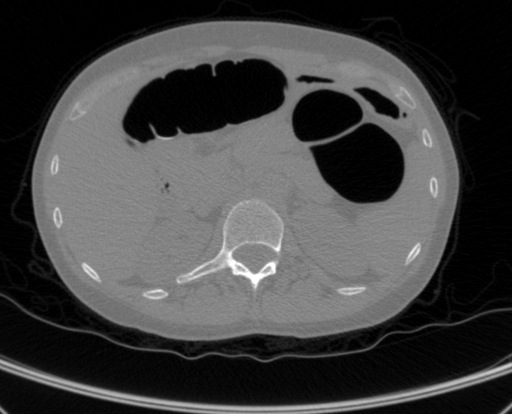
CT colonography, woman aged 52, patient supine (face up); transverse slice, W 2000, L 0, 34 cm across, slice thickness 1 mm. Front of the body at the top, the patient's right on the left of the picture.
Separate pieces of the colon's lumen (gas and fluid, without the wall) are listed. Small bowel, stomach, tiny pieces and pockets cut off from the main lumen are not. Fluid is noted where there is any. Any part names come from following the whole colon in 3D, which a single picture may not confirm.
In pixels: boxes by their left, top, right and bottom edges, outlines as x,y pairs in turn, points as (x, y).
The slice lies about 12 cm above the top of the iliac crests. The open lumen of the colon shows in 3 places.
1. Transverse colon running into the hepatic flexure, on the patient's right: (l=124, t=60, r=285, b=141); 4.0 cm wide.
2. Splenic flexure, on the patient's left: (l=293, t=90, r=361, b=140); 3.1 cm wide.
3. Descending colon running into the splenic flexure, on the patient's left: (l=312, t=124, r=402, b=201); 4.7 cm wide.
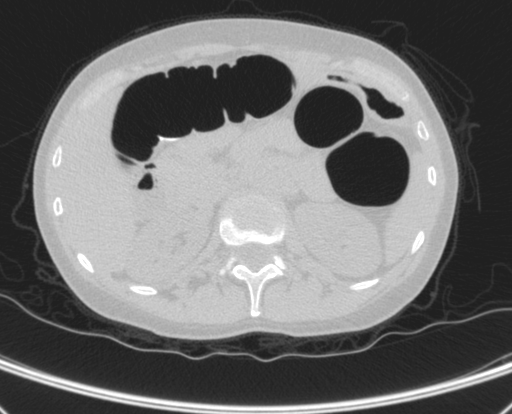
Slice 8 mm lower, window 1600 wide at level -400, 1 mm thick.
The open lumen of the colon shows in 3 places.
1. Transverse colon running into the hepatic flexure, on the patient's right: outline (259,55,276,60,290,72,290,97,279,108,260,117,245,111,240,121,233,121,223,107,223,122,219,126,207,130,192,127,179,136,157,134,148,157,141,160,114,145,112,132,118,106,135,82,158,73,168,78,169,71,175,68,202,66,210,67,216,79,222,65,232,68,243,57); 3.9 cm wide; gas, with bright residue at its wall.
2. Splenic flexure, on the patient's left: (l=295, t=87, r=362, b=146); 3.7 cm wide.
3. Descending colon running into the splenic flexure, on the patient's left: (l=326, t=133, r=408, b=205); 4.5 cm wide.
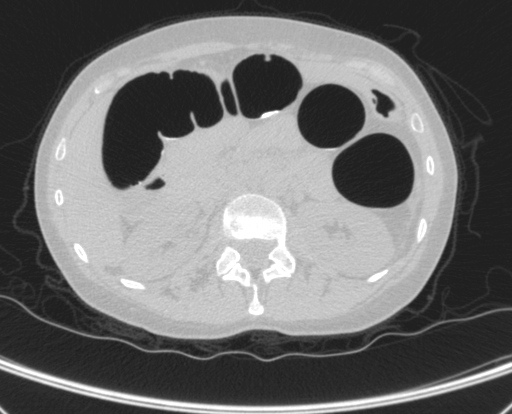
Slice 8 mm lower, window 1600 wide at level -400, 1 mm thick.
5 separate pieces of colon lumen.
1. Hepatic flexure running into the ascending colon, on the patient's right: outline (177,71,203,75,211,81,222,110,220,118,201,126,191,110,189,119,193,127,187,133,168,136,158,130,161,149,152,168,134,184,115,185,103,160,106,119,115,96,136,78,163,72,172,80); 3.8 cm wide.
2. Transverse colon near the hepatic flexure, near the midline: (l=222, t=82, r=235, b=113); 0.6 cm wide.
3. Transverse colon near the hepatic flexure, near the midline: (l=233, t=55, r=301, b=117); 3.5 cm wide; a little fluid, tagged (580 HU), up to 6 mm deep, fluid at (l=261, t=109, r=279, b=117).
4. Transverse colon near the splenic flexure, on the patient's left: (l=298, t=85, r=363, b=146); 4.0 cm wide.
5. Descending colon near the splenic flexure, on the patient's left: (l=333, t=134, r=412, b=206); 4.6 cm wide.